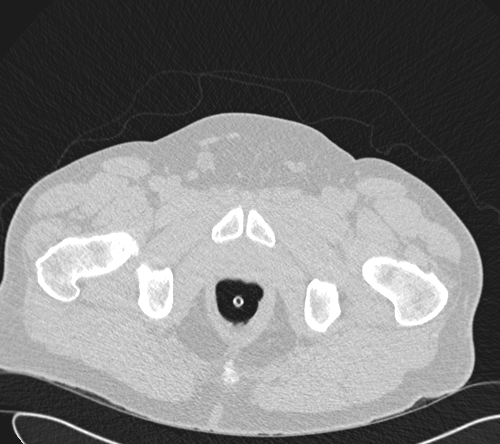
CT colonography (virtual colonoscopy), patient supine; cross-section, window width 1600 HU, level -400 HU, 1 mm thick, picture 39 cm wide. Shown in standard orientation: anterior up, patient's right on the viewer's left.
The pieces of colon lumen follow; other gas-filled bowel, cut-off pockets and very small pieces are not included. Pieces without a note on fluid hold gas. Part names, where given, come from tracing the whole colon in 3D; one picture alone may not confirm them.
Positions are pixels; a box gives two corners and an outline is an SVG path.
Level: about 17 cm below the top of the iliac crests. Colon lumen: one piece.
1. Rectum, near the midline: x1=216 y1=281 x2=262 y2=322; 3.0 cm wide.